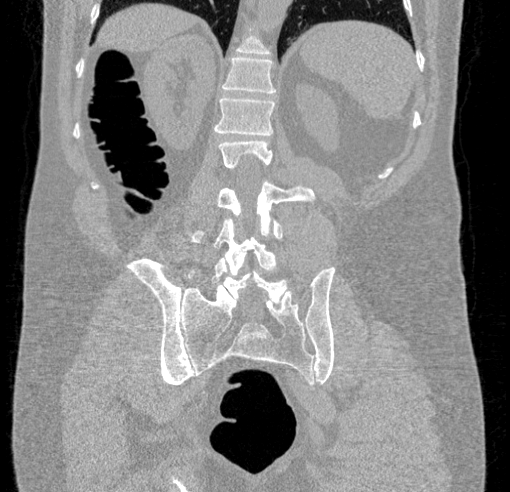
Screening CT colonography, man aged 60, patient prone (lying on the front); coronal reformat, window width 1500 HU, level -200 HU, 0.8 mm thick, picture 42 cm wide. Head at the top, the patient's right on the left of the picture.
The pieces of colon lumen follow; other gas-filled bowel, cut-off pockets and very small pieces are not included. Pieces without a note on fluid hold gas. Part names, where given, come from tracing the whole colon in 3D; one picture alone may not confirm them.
Boxes give (left top right bottom), outlines (x y x y ...) and points (x y), in pixels.
3 separate pieces of colon lumen.
| Part | Side | Place | Width |
| --- | --- | --- | --- |
| ascending colon near the cecum | on the patient's right | outline (108 51 122 54 129 62 132 74 116 81 137 84 139 93 135 97 143 105 139 117 147 121 145 125 155 138 146 144 163 151 153 161 164 163 162 171 168 181 155 188 160 192 158 198 123 184 121 171 112 172 115 165 107 163 105 153 111 150 99 147 106 142 97 141 91 126 91 122 101 122 89 115 89 105 94 102 97 62) | 3.6 cm |
| cecum-ascending junction | on the patient's right | outline (129 193 149 202 150 208 148 211 141 213 135 210 125 198 125 196) | 1.1 cm |
| rectum | near the midline | (210 370 295 472) | 4.8 cm |